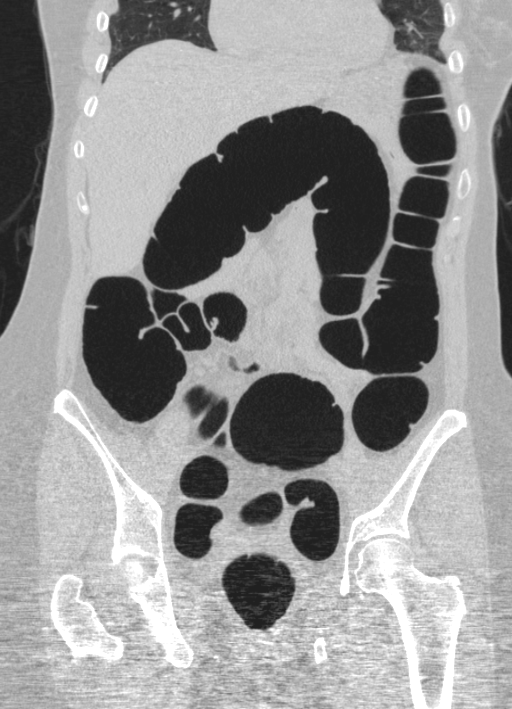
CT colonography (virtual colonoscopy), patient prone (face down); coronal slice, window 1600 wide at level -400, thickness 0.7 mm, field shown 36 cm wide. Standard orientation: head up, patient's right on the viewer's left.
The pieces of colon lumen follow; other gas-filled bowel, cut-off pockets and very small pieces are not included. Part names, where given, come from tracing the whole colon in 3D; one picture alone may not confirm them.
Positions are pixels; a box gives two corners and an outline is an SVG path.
17 separate pieces of colon lumen.
1. Loop of colon, on the patient's right: x1=83 y1=277 x2=185 y2=421; 5.3 cm wide; gas-filled, no fluid.
2. Loop of colon, across the midline: outline M306 106L358 126L385 171L389 211L379 252L365 272L335 274L363 279L357 309L335 314L322 304L314 219L329 209L317 208L312 195L329 180L326 174L271 212L263 228L251 231L242 224V245L208 276L177 288L154 284L145 272L146 250L151 238L158 239L156 224L189 168L210 155L221 163L219 143L244 124L263 117L272 123L273 115Z; 6.0 cm wide; no fluid.
3. Loop of colon, on the patient's right: x1=175 y1=504 x2=221 y2=557; 2.4 cm wide; no fluid.
4. Loop of colon, on the patient's right: x1=181 y1=456 x2=227 y2=497; 2.7 cm wide; gas-filled, no fluid.
5. Loop of colon, on the patient's right: outline M198 388L202 389L201 392L203 396H208L209 402L203 408H200L196 412L195 410H193L195 406L188 401V396L193 389L196 390Z; 1.0 cm wide; gas only.
6. Loop of colon, on the patient's right: outline M222 401L226 405L225 416L222 422L214 433L210 435H204L202 433L203 429L200 428L202 427V422L211 410L213 406L212 404L217 405Z; 1.2 cm wide; gas only.
7. Rectum, near the midline: outline M244 555L247 560L252 555L269 558L276 568L282 563L293 585V591L288 594L292 595L288 597L290 600L284 602L288 604H284V611L272 612L282 615L272 619L270 622L273 623L265 628L246 624L247 620L229 599L226 591L229 587L223 584L226 569L231 563L240 562L238 559Z; 4.0 cm wide; gas-filled, no fluid.
8. Loop of colon, near the midline: x1=231 y1=373 x2=342 y2=469; 6.3 cm wide; filled with gas.
9. Loop of colon, near the midline: x1=242 y1=494 x2=281 y2=521; 1.8 cm wide; filled with gas.
10. Loop of colon, on the patient's left: x1=285 y1=480 x2=338 y2=559; 3.2 cm wide; no fluid.
11. Loop of colon, on the patient's left: outline M395 245L431 253L438 304L433 316L437 323L434 353L427 362L420 360L421 367L415 371L375 373L349 367L326 350L320 331L330 322L355 320L362 341L360 355L365 356L370 344L363 318L375 300L381 298L378 291L391 287L387 282H378L395 280L381 276L388 253Z; 4.8 cm wide; no fluid.
12. Loop of colon, on the patient's left: x1=352 y1=377 x2=427 y2=450; 4.0 cm wide; gas-filled, no fluid.
13. Loop of colon, on the patient's left: x1=393 y1=214 x2=437 y2=247; 2.1 cm wide; gas only.
14. Loop of colon, on the patient's left: x1=400 y1=98 x2=454 y2=163; 3.4 cm wide; filled with gas.
15. Loop of colon, on the patient's left: x1=400 y1=176 x2=447 y2=216; 2.5 cm wide; no fluid.
16. Loop of colon, on the patient's left: x1=405 y1=69 x2=438 y2=97; 1.8 cm wide; gas-filled, no fluid.
17. Loop of colon, on the patient's left: x1=419 y1=166 x2=447 y2=175; 0.7 cm wide; gas only.